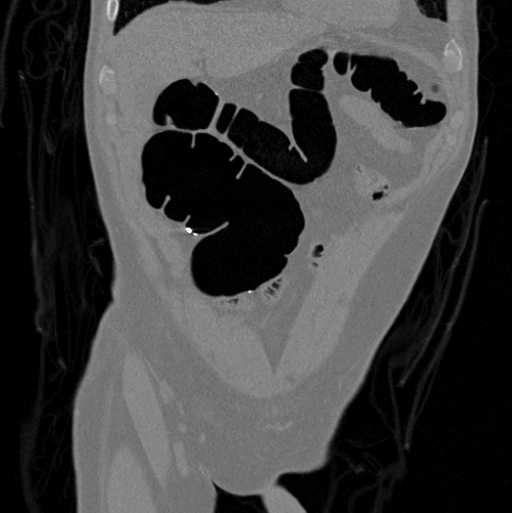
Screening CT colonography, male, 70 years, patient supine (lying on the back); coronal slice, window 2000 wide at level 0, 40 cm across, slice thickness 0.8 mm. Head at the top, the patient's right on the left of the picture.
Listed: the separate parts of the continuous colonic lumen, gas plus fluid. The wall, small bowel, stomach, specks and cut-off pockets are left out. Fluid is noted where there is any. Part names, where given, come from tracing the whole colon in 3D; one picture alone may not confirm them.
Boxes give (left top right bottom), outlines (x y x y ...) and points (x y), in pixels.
6 separate pieces of colon lumen.
1. Stretch from the ascending colon to the cecum, on the patient's right: outline (164 131 189 133 191 148 196 134 208 134 229 146 233 154 229 162 237 156 242 160 236 179 250 164 291 191 302 214 303 227 296 245 283 254 284 266 272 278 254 289 231 295 212 295 196 284 193 251 229 221 196 232 186 225 190 214 176 220 165 213 171 199 168 194 158 208 150 204 143 180 142 155 147 142); 5.7 cm wide; gas, with bright residue at its wall.
2. Transverse colon running into the hepatic flexure, on the patient's right: (154 79 217 129); 3.3 cm wide.
3. Transverse colon, on the patient's right: outline (230 103 235 106 235 109 228 125 224 131 221 132 217 128 217 123 224 108 224 105); 0.9 cm wide.
4. Transverse colon, on the patient's left: outline (316 49 326 55 319 69 322 87 316 91 327 105 335 133 334 151 320 175 298 183 260 165 228 133 239 111 244 109 259 122 282 132 289 141 287 150 294 147 306 163 308 158 293 133 290 92 309 89 293 83 291 75 301 61 300 56); 3.1 cm wide.
5. Transverse colon, on the patient's left: (334 53 348 74); 1.1 cm wide.
6. Transverse colon, on the patient's left: outline (352 55 393 60 406 80 416 85 412 94 421 94 421 104 430 100 444 105 442 118 433 124 421 126 407 126 401 120 394 119 383 110 381 102 372 97 371 87 361 90 353 84 352 76 357 65 351 68); 2.8 cm wide.